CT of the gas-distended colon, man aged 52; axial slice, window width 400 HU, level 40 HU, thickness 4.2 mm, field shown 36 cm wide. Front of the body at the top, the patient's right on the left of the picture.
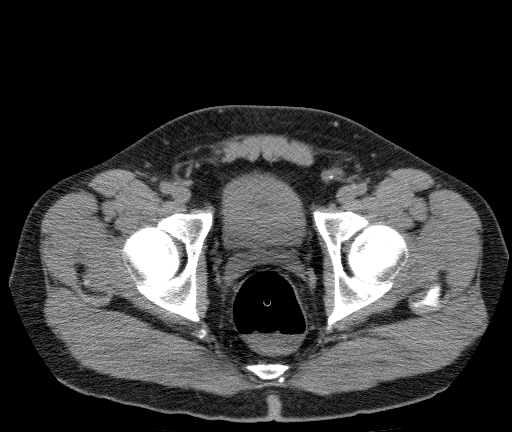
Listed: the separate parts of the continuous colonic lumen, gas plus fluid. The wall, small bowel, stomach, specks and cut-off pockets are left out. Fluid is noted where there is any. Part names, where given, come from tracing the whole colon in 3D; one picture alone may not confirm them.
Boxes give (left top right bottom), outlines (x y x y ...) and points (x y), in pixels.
Patient supine (lying on the back): fluid settles along the back wall.
Level: about 13 cm below the iliac crests. One piece of colon lumen.
| Part | Side | Place | Width | Content |
| --- | --- | --- | --- | --- |
| rectum | near the midline | (235 273 304 356) | 4.3 cm | 30% of it is fluid, untagged (40 HU), up to 20 mm deep, fluid at (240 328 303 356) |
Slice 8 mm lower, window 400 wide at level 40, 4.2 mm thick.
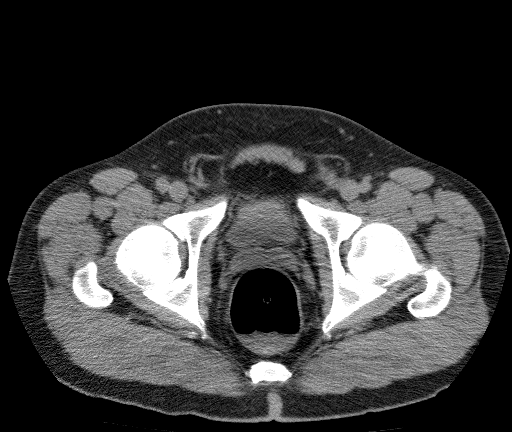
One piece of colon lumen.
| Part | Side | Place | Width | Content |
| --- | --- | --- | --- | --- |
| rectum | near the midline | (232 271 298 354) | 4.3 cm | fluid fills about 25%, not tagged, about 30 HU, up to 20 mm deep, fluid at (237 327 298 354) |
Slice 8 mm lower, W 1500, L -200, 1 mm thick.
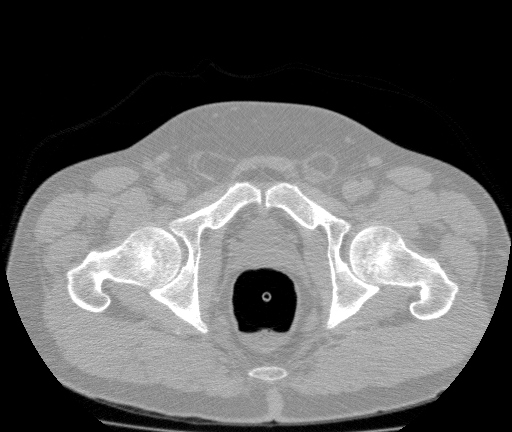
The open lumen of the colon shows in one place.
| Part | Side | Place | Width | Content |
| --- | --- | --- | --- | --- |
| rectum | near the midline | (233 269 295 352) | 4.3 cm | fluid fills about 20%, not tagged, about 10 HU, up to 18 mm deep, fluid at (239 327 288 352) |